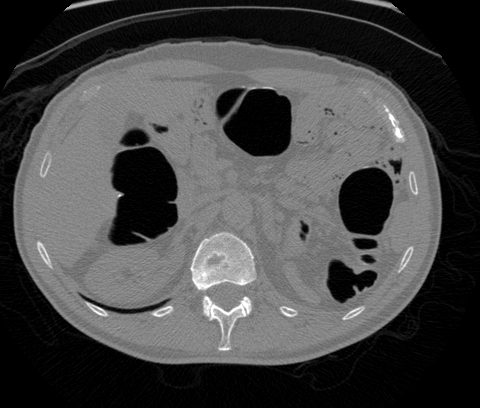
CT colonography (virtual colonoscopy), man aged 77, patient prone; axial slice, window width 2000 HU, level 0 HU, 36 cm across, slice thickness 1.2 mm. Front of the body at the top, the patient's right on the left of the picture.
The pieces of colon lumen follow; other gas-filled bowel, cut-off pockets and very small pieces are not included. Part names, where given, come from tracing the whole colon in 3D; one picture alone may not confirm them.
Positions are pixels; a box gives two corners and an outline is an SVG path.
The slice lies about 9 cm above the iliac crests. The open lumen of the colon shows in 7 places.
1. Hepatic flexure, on the patient's right: x1=111 y1=147 x2=176 y2=244; 4.0 cm wide; gas only.
2. Transverse colon running into the hepatic flexure, on the patient's right: x1=122 y1=130 x2=147 y2=145; 0.9 cm wide; filled with gas.
3. Transverse colon, near the midline: outline M234 89L243 90L237 96L226 113L221 116L217 110V101L223 93Z; 1.1 cm wide; gas-filled, no fluid.
4. Transverse colon, on the patient's left: x1=224 y1=89 x2=290 y2=155; 4.2 cm wide; filled with gas.
5. Descending colon, on the patient's left: outline M331 262L342 263L355 275L365 271L374 272L376 275L372 284L369 286L365 285L360 290L356 284H353L351 288L354 291V294L343 301H340L333 296L328 285Z; 1.8 cm wide; gas-filled, no fluid.
6. Descending colon, on the patient's left: x1=339 y1=168 x2=392 y2=234; 3.9 cm wide; no fluid.
7. Descending colon, on the patient's left: x1=354 y1=239 x2=376 y2=248; 0.7 cm wide; filled with gas.
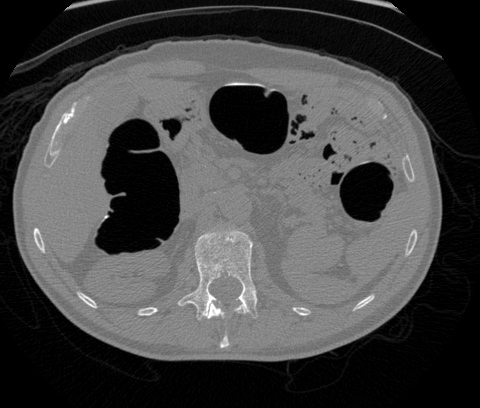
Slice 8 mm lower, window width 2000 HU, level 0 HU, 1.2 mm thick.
3 separate pieces of colon lumen.
1. Transverse colon running into the hepatic flexure, on the patient's right: x1=96 y1=119 x2=179 y2=253; 4.2 cm wide; gas-filled, no fluid.
2. Transverse colon, near the midline: x1=210 y1=82 x2=287 y2=153; 4.2 cm wide; a little fluid, tagged (530 HU), up to 4 mm deep, fluid at x1=224 y1=82 x2=238 y2=86.
3. Descending colon, on the patient's left: x1=340 y1=163 x2=392 y2=220; 3.6 cm wide; no fluid.
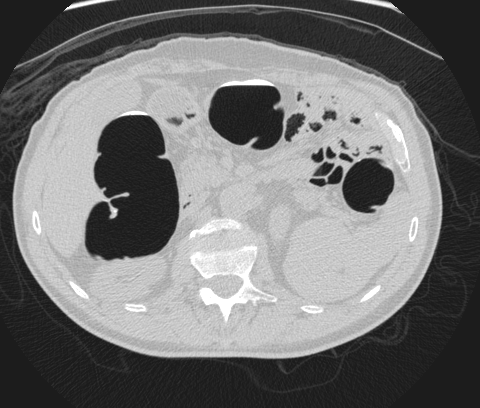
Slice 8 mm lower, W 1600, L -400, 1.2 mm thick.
Colon lumen: 3 pieces.
1. Transverse colon running into the hepatic flexure, on the patient's right: x1=86 y1=116 x2=178 y2=259; 4.3 cm wide; gas-filled; some tagged residue lies along the wall.
2. Transverse colon, near the midline: x1=209 y1=80 x2=282 y2=148; 4.4 cm wide; fluid fills about 5%, tagged (980 HU), up to 5 mm deep, fluid at x1=221 y1=80 x2=272 y2=86.
3. Descending colon, on the patient's left: x1=343 y1=159 x2=393 y2=212; 3.3 cm wide; filled with gas.